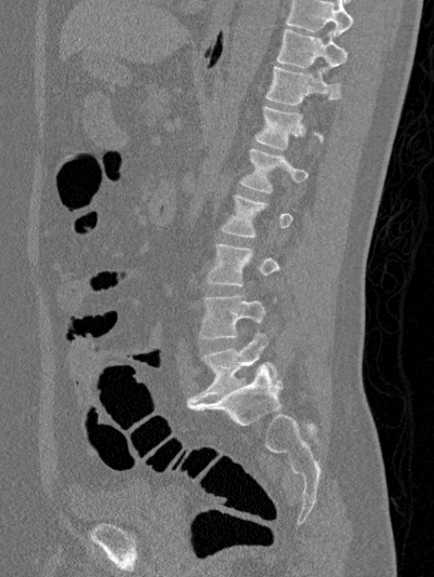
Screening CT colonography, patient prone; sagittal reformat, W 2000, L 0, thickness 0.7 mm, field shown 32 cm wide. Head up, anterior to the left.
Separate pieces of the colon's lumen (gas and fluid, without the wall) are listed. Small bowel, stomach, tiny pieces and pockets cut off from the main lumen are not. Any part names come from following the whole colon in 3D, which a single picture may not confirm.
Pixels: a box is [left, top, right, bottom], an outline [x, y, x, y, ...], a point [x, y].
The plane lies 2 cm left of the midline. Colon lumen: 7 pieces.
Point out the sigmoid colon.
[98, 365, 152, 428], 3.0 cm wide, gas-filled, no fluid; sigmoid colon near the rectum, outline [156, 416, 159, 416, 166, 421, 170, 432, 166, 437, 152, 446, 150, 450, 141, 456, 131, 439, 132, 433, 145, 422], 1.8 cm wide, no fluid.
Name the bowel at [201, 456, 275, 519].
Rectum near the sigmoid colon, 2.5 cm wide, gas-filled, no fluid.
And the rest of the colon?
Transverse colon, [57, 156, 101, 210], 3.0 cm wide, filled with gas.
Upper rectum or lowest sigmoid colon, outline [172, 439, 180, 443, 181, 447, 170, 459, 163, 470, 156, 470, 152, 467, 152, 464, 147, 464, 147, 460, 153, 456, 159, 448, 169, 441, 171, 441], 1.2 cm wide, gas only.
Upper rectum or lowest sigmoid colon, outline [204, 447, 213, 449, 216, 455, 209, 460, 208, 463, 194, 477, 192, 477, 188, 473, 187, 469, 182, 469, 182, 466, 185, 460, 193, 451, 199, 451], 1.4 cm wide, no fluid.
Rectum, outline [211, 510, 267, 527, 272, 535, 271, 543, 234, 544, 208, 553, 205, 557, 198, 557, 192, 543, 194, 537, 192, 524, 197, 515], 2.9 cm wide, no fluid.